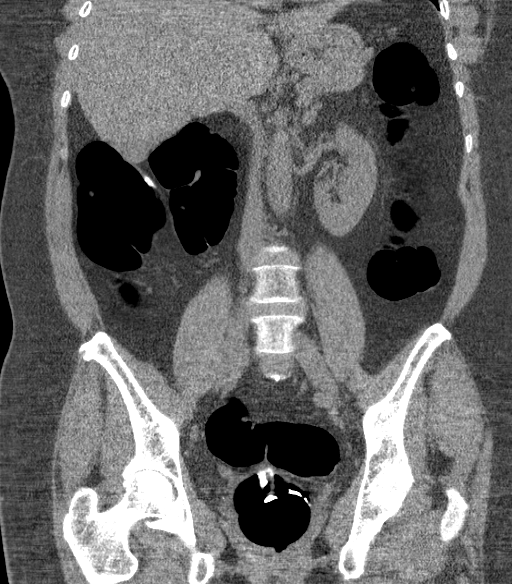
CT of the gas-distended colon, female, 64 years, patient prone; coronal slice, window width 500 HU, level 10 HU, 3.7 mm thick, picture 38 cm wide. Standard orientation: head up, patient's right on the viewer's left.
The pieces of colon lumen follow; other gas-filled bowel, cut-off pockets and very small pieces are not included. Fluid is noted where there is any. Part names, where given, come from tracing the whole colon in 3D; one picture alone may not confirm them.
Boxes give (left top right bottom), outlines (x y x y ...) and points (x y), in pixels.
Colon lumen: 7 pieces.
1. Hepatic flexure, on the patient's right: (77 143 162 269); 4.4 cm wide.
2. Transverse colon, on the patient's right: outline (191 124 205 129 205 139 215 135 227 144 236 165 222 166 234 174 234 193 221 237 211 243 206 234 198 232 205 246 197 252 189 251 180 237 173 207 184 212 187 206 171 192 185 187 190 190 200 181 203 170 197 166 189 181 166 186 150 160 161 146); 3.3 cm wide.
3. Sigmoid colon, near the midline: outline (235 404 243 409 238 423 249 423 250 431 276 424 322 430 335 443 336 461 327 473 294 473 269 459 268 435 259 460 244 464 226 461 211 449 207 426 214 414); 3.5 cm wide.
4. Rectum, near the midline: outline (276 476 284 486 303 492 305 495 298 496 308 510 303 531 280 549 274 545 265 545 260 539 255 542 244 532 236 501 237 492 241 491 239 488 252 477 256 477 254 479 260 490 255 493 260 494 263 503 291 495 287 491 280 495 285 490 276 484); 3.2 cm wide; under 5% fluid, tagged (370 HU), fluid at (285 488 302 496).
5. Descending colon, on the patient's left: (369 248 435 299); 2.6 cm wide.
6. Left colic (splenic) flexure, on the patient's left: (374 49 437 104); 3.0 cm wide.
7. Descending colon, on the patient's left: (394 206 410 222); 0.9 cm wide.